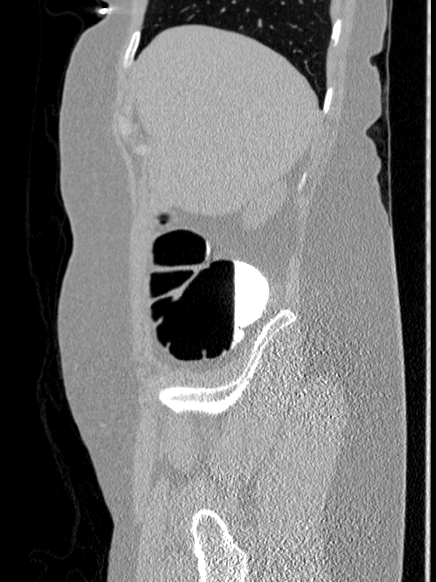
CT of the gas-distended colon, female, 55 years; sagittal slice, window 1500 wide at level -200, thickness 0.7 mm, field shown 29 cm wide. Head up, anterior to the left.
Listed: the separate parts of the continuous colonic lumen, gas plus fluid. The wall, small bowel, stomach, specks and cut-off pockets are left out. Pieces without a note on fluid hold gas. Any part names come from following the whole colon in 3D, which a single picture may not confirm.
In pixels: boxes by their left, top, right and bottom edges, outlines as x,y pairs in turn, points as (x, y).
Patient supine (face up): fluid settles along the posterior wall.
The plane lies 9 cm right of the midline. Colon lumen: 3 pieces.
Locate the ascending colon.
Ascending colon near the cecum, outline (181,270,183,272,189,272,191,270,192,273,181,284,174,286,173,288,163,292,162,294,152,296,151,274,173,273,180,272), 1.3 cm wide; (l=153, t=230, r=208, b=265), 2.2 cm wide, almost all gas.
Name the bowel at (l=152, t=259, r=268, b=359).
Cecum near the ascending colon, 4.5 cm wide, fluid fills about 30%, contrast-tagged, about 1700 HU, up to 26 mm deep, fluid at (l=230, t=259, r=268, b=346).